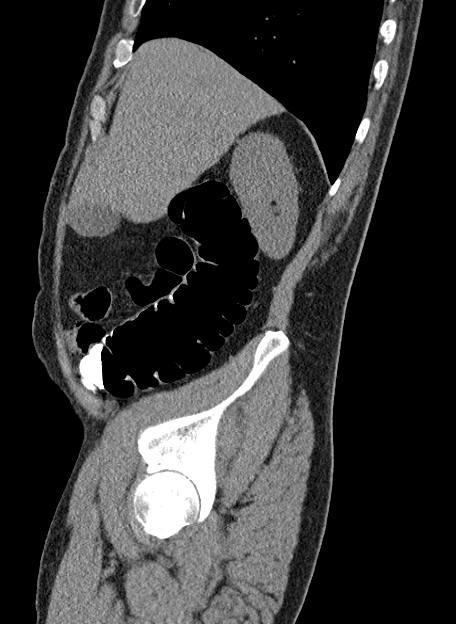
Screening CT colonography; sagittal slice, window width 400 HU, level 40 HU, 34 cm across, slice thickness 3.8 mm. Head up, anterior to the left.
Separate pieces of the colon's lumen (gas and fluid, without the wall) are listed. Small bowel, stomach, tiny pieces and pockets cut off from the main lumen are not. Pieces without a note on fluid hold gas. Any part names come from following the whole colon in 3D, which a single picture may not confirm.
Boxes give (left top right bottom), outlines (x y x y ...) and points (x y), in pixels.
Patient prone (face down): fluid settles along the front wall.
The plane lies 9 cm right of the midline. 2 separate pieces of colon lumen.
1. Hepatic flexure running into the ascending colon: outline (211 181 227 190 222 202 232 197 255 243 255 283 245 288 248 302 235 302 244 310 242 319 234 322 221 313 231 325 228 334 216 333 221 344 210 349 195 338 208 354 206 363 187 371 174 360 182 374 172 380 162 380 154 369 155 382 144 386 125 373 119 380 131 385 129 392 87 384 80 364 94 347 115 361 106 339 112 341 118 327 149 308 157 314 162 301 175 306 174 293 191 287 188 275 201 272 198 263 225 266 203 257 200 249 207 243 184 229 194 214 185 213 190 191); 4.1 cm wide; 5% of it is fluid, tagged bright, near 1040 HU, up to 20 mm deep, fluid at (80 347 105 388).
2. Hepatic flexure: (170 195 184 220); 0.8 cm wide.